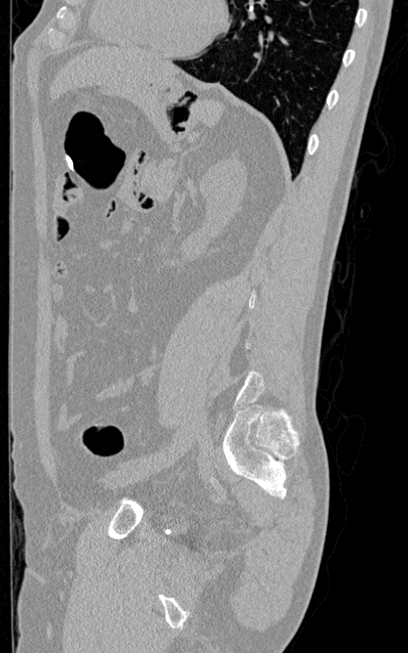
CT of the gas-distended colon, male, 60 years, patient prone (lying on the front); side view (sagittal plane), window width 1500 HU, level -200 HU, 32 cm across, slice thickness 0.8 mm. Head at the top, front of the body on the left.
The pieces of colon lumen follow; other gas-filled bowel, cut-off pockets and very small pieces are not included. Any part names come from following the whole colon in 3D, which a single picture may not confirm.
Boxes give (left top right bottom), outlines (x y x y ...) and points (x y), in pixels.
The plane lies 5 cm left of the midline. The open lumen of the colon shows in 2 places.
Transverse colon near the splenic flexure at (65 112 124 187): 3.6 cm wide, a little fluid, tagged (1620 HU), up to 6 mm deep, fluid at (66 156 73 168). Sigmoid colon at (83 427 122 455): 2.1 cm wide, no fluid.